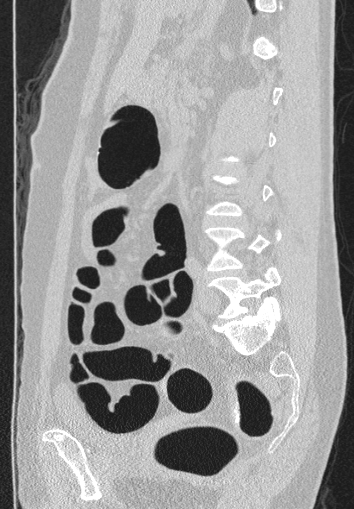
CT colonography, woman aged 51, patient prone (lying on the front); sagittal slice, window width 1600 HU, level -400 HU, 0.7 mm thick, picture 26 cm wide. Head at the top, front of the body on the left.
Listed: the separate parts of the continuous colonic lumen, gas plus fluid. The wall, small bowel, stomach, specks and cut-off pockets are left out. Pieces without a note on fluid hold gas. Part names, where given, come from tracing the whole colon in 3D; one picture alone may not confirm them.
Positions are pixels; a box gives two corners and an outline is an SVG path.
The plane lies 2 cm left of the midline. Colon lumen: 4 pieces.
1. Transverse colon: x1=98 y1=105 x2=159 y2=188; 3.9 cm wide.
2. Rectum: x1=155 y1=427 x2=236 y2=475; 3.3 cm wide.
3. Sigmoid colon: x1=167 y1=368 x2=211 y2=412; 2.9 cm wide.
4. Upper rectum or lowest sigmoid colon: x1=233 y1=381 x2=271 y2=436; 2.5 cm wide; fluid fills about 10%, contrast-tagged, about 350 HU, up to 6 mm deep, fluid at x1=233 y1=405 x2=240 y2=423.